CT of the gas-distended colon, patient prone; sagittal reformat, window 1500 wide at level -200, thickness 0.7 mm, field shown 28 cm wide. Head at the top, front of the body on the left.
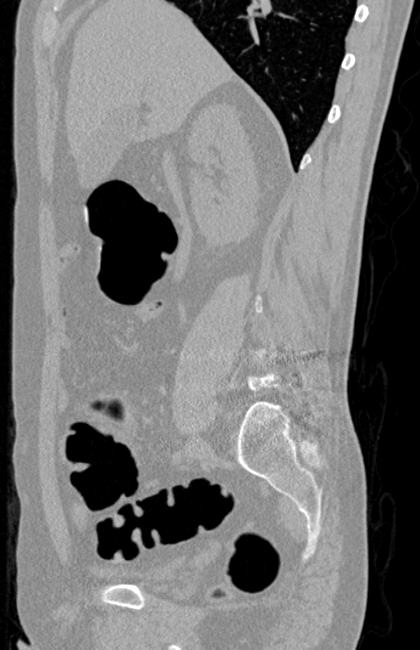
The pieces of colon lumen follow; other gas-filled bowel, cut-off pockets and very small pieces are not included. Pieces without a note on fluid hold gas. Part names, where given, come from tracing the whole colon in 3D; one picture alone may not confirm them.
Positions are pixels; a box gives two corners and an outline is an SVG path.
The plane lies 5 cm right of the midline. 4 separate pieces of colon lumen.
| Part | Place | Width | Content |
| --- | --- | --- | --- |
| cecum | outline M76 423L87 424L127 448L137 471L136 489L130 495L122 492L113 503L103 508L91 509L88 506L81 492L72 484L71 474L74 471L81 473L91 464L72 461L67 456V448L62 449L67 446L63 437L77 432L71 427Z | 3.0 cm | almost all gas |
| transverse colon | outline M116 180L134 188L158 213L166 215L177 238L172 252L162 250L159 255L165 262L164 271L134 304L120 303L101 288L98 276L105 242L85 220L84 209L91 194L103 183Z | 4.2 cm | under 5% fluid, tagged bright, near 280 HU, up to 4 mm deep, fluid at x1=84 y1=207 x2=89 y2=224 |
| sigmoid colon | outline M197 479L208 481L210 486L218 485L219 493L232 499L231 509L214 528L206 529L199 524L194 535L171 543L161 542L159 532L153 528L149 532L153 546L146 547L142 530L135 526L130 533V540L138 550L134 557L126 559L120 548L110 558L101 557L99 522L110 519L111 525L119 529L126 520L118 513L122 507L130 504L133 514L140 518L144 510L137 502L162 490L166 493L165 503L173 507V487L187 488Z | 2.7 cm | gas |
| rectum | x1=229 y1=535 x2=278 y2=592 | 3.0 cm | gas |